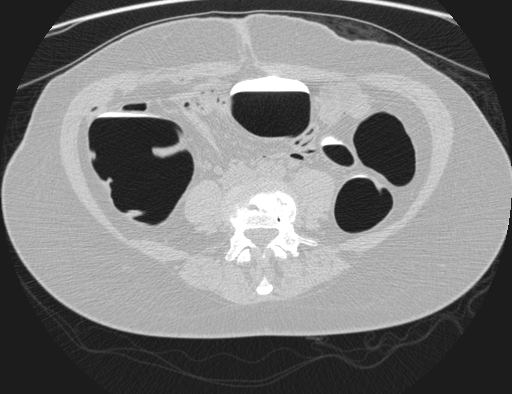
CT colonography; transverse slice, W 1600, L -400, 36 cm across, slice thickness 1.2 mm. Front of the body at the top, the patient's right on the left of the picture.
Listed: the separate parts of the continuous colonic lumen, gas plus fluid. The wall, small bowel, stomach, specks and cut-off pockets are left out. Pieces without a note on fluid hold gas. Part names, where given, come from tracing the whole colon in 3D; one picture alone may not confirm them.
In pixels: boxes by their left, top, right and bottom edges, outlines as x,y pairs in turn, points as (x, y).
Position: prone, as the fluid layers on the front side.
Height: about 1 cm above the iliac crests. The open lumen of the colon shows in 5 places.
1. Cecum near the ascending colon, on the patient's right: (l=89, t=113, r=192, b=223); 4.0 cm wide; a little fluid, contrast-tagged, about 760 HU, up to 4 mm deep, fluid at (l=97, t=113, r=137, b=118).
2. Transverse colon, near the midline: (l=231, t=76, r=309, b=136); 4.2 cm wide; 25% of it is fluid, contrast-tagged, about 950 HU, up to 15 mm deep, fluid at (l=231, t=76, r=307, b=96).
3. Descending colon, on the patient's left: outline (328,137,341,142,341,145,349,152,352,157,352,162,350,164,346,165,338,163,325,152,322,142,325,138); 1.3 cm wide; 25% of it is fluid, tagged (700 HU), up to 8 mm deep, fluid at (l=322, t=137, r=341, b=147).
4. Descending colon, on the patient's left: (l=335, t=178, r=392, b=231); 3.3 cm wide.
5. Transverse colon, on the patient's left: (l=354, t=113, r=414, b=185); 3.6 cm wide.